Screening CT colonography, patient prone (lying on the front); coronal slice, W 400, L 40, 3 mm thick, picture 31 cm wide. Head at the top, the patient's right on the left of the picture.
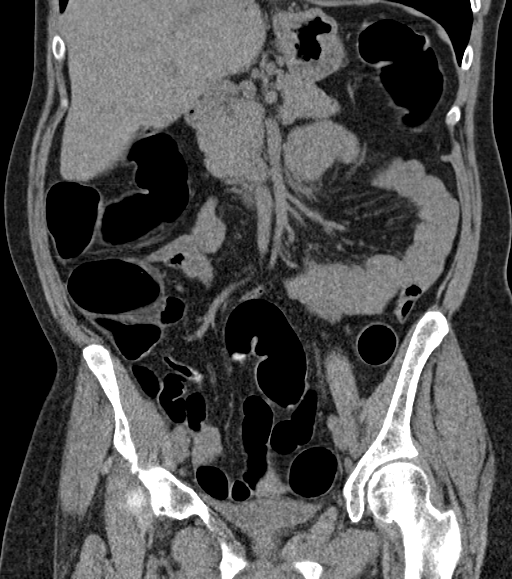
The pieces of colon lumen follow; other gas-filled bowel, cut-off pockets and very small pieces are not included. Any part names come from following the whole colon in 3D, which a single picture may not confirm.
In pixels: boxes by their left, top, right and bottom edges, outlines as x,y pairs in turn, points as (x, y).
The open lumen of the colon shows in 8 places.
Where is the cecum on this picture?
On the patient's right, (l=69, t=261, r=156, b=311), 3.0 cm wide, no fluid; on the patient's right, (l=112, t=326, r=157, b=357), 1.7 cm wide, gas-filled, no fluid.
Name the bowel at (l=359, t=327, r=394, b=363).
Junction of the sigmoid and descending colon, 2.0 cm wide, gas only.
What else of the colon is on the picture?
Transverse colon, on the patient's right, (l=48, t=184, r=97, b=255), 2.9 cm wide, gas only.
Transverse colon running into the hepatic flexure, on the patient's right, outline (156,135,168,139,179,156,184,172,185,203,169,220,156,217,132,237,110,237,105,221,109,220,106,217,110,209,146,197,151,192,139,183,141,167,133,154,140,142), 2.6 cm wide, no fluid.
Sigmoid colon, near the midline, outline (251,301,275,307,299,344,304,372,300,393,294,401,277,401,262,388,259,366,272,354,258,352,259,334,249,337,246,350,231,350,227,335,229,320,238,307), 2.6 cm wide, gas only.
Sigmoid colon, on the patient's left, (l=291, t=449, r=334, b=495), 2.5 cm wide, gas-filled, no fluid.
Descending colon running into the left colic (splenic) flexure, on the patient's left, outline (382,21,395,22,422,38,415,55,423,55,429,50,432,53,440,83,435,99,424,111,401,103,385,80,385,74,396,67,401,58,367,59,361,52,362,35), 2.9 cm wide, no fluid.